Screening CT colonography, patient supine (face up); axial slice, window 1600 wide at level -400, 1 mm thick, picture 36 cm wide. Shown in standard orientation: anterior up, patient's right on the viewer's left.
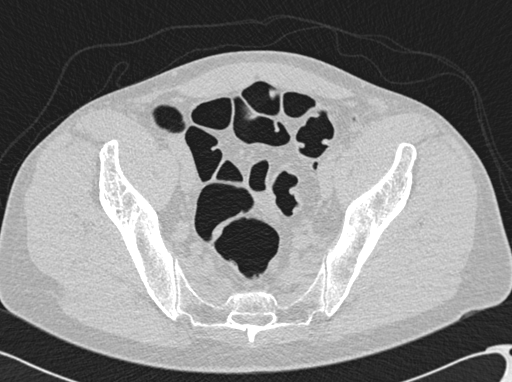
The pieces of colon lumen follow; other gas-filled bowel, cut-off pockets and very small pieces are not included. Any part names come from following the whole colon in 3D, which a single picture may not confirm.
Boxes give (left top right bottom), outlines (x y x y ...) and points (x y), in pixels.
Level: about 10 cm below the top of the iliac crests. The open lumen of the colon shows in 5 places.
1. Cecum, on the patient's right: (154 106 183 131); 1.5 cm wide; no fluid.
2. Sigmoid colon, on the patient's right: outline (212 184 244 189 251 197 252 204 247 210 241 209 216 224 211 230 209 239 206 240 198 233 195 218 200 194 206 186); 2.6 cm wide; gas-filled, no fluid.
3. Rectosigmoid region, near the midline: (215 218 278 276); 3.4 cm wide; no fluid.
4. Sigmoid colon, near the midline: outline (282 172 285 172 296 178 296 182 287 190 288 193 293 196 296 202 290 211 291 214 289 215 285 214 277 204 277 196 273 190 273 186); 1.2 cm wide; gas only.
5. Sigmoid colon, on the patient's left: outline (322 112 325 113 332 127 332 136 330 138 324 137 321 139 320 143 326 147 319 155 315 157 309 156 300 151 300 149 305 147 305 143 297 139 297 134 311 117 317 118); 1.6 cm wide; no fluid.